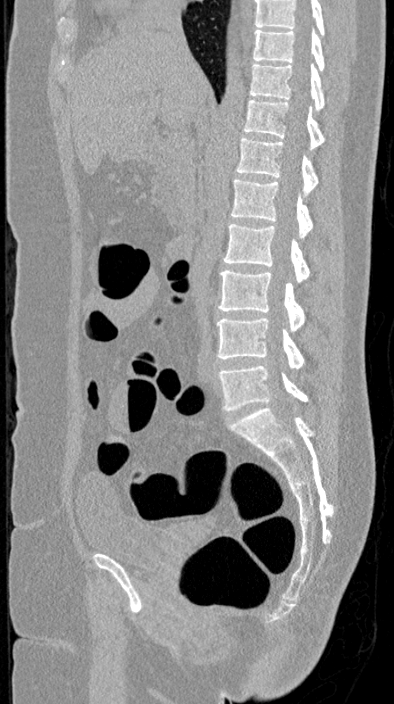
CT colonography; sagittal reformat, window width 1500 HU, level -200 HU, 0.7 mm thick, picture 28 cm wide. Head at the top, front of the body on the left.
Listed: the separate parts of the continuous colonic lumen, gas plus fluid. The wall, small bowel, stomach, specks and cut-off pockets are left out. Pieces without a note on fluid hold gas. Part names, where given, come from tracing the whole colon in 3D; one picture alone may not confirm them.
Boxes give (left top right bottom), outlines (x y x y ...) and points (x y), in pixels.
Position: prone (lying on the front), as the fluid layers on the anterior side.
The plane lies in the midline. 6 separate pieces of colon lumen.
Transverse colon at (89 240 149 298): 3.3 cm wide, 15% of it is fluid, not tagged, about -10 HU, fluid at (89 240 113 283). Sigmoid colon at (110 380 155 431): 2.2 cm wide, fluid fills about 30%, not tagged, about 20 HU, up to 14 mm deep, fluid at (110 386 129 428). Sigmoid colon at outline (205 452 220 452 225 458 225 469 213 506 202 513 143 518 132 495 126 493 126 484 141 484 153 474 170 475 176 481 178 493 184 496 187 494 187 462 194 455): 2.9 cm wide, under 5% fluid, up to 4 mm deep, fluid at (126 484 130 494). Rectum at (180 537 269 607): 4.4 cm wide. Rectosigmoid region at (231 463 282 519): 3.0 cm wide. Rectosigmoid region at (243 517 294 572): 3.0 cm wide.